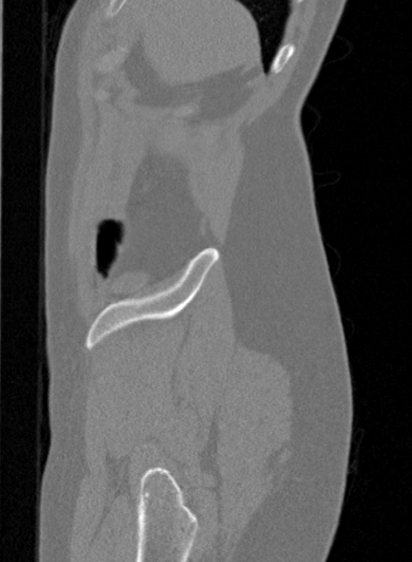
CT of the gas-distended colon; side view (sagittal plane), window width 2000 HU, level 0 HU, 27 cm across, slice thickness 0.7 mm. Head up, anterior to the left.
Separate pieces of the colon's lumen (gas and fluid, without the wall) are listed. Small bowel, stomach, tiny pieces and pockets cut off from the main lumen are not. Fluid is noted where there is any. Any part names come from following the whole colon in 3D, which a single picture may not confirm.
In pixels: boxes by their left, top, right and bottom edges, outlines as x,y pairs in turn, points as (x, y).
The fluid lies against the anterior wall of the bowel, so the patient is prone (lying on the front).
The plane lies 13 cm right of the midline. The open lumen of the colon shows in one place.
Cecum-ascending junction at (l=88, t=220, r=120, b=274): 1.7 cm wide, 25% of it is fluid, untagged (60 HU), up to 7 mm deep, fluid at (l=88, t=226, r=98, b=268).